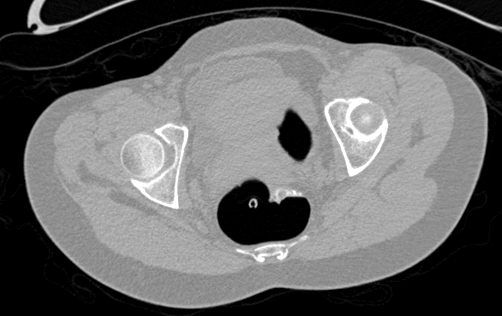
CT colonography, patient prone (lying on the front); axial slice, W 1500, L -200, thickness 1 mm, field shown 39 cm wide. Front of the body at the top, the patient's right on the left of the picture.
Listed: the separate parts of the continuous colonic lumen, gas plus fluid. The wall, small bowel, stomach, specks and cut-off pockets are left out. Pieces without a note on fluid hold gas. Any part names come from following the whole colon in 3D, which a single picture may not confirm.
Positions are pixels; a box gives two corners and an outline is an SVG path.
The slice lies about 12 cm below the iliac crests. The open lumen of the colon shows in 2 places.
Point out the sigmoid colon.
Near the midline, x1=279 y1=111 x2=310 y2=159, 2.3 cm wide.
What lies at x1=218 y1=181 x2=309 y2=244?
Rectum, 4.2 cm wide.
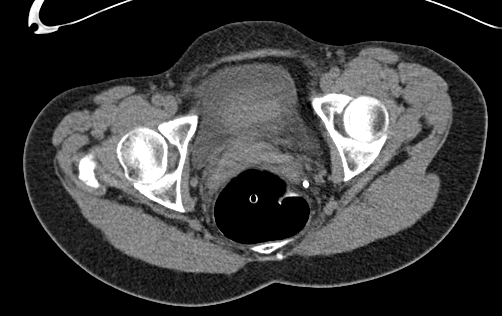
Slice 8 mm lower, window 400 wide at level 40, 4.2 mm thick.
The open lumen of the colon shows in one place.
1. Rectum, near the midline: x1=215 y1=172 x2=307 y2=242; 4.8 cm wide.
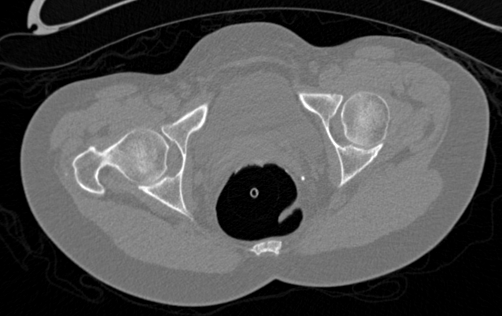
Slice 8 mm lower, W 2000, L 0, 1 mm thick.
One piece of colon lumen.
1. Rectum, near the midline: x1=216 y1=164 x2=301 y2=239; 4.8 cm wide.